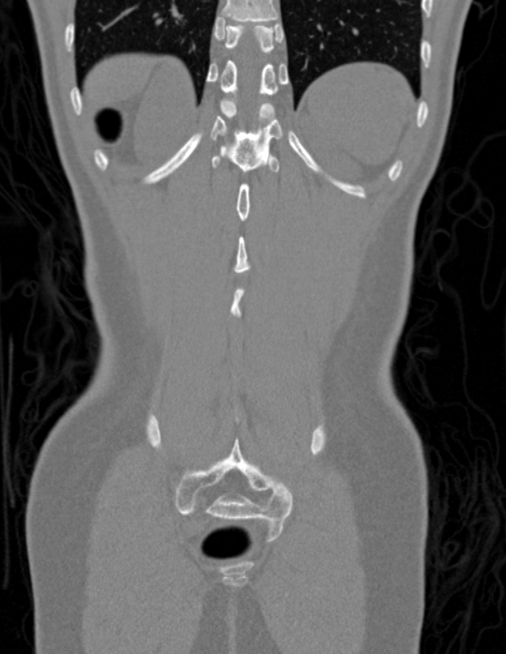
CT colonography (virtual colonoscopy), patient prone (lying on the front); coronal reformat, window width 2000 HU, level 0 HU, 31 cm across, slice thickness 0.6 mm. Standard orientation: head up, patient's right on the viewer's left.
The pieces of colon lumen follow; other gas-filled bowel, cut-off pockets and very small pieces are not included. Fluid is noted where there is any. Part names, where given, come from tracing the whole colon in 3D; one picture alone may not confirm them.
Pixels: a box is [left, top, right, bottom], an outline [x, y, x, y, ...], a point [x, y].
Colon lumen: 2 pieces.
1. Colonic loop, on the patient's right: [96, 110, 120, 139]; 1.4 cm wide.
2. Colonic loop, near the midline: [203, 529, 247, 556]; 1.7 cm wide.